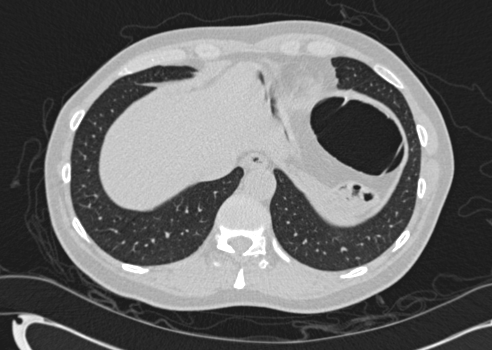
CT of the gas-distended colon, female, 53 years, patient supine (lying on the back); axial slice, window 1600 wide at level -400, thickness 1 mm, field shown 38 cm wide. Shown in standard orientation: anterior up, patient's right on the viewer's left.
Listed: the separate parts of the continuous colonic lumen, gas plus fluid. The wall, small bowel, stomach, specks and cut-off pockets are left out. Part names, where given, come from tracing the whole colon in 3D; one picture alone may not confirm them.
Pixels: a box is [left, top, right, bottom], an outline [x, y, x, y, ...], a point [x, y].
The slice lies about 21 cm above the iliac crests. Colon lumen: one piece.
1. Splenic flexure, on the patient's left: [311, 97, 403, 174]; 4.9 cm wide; gas-filled, no fluid.